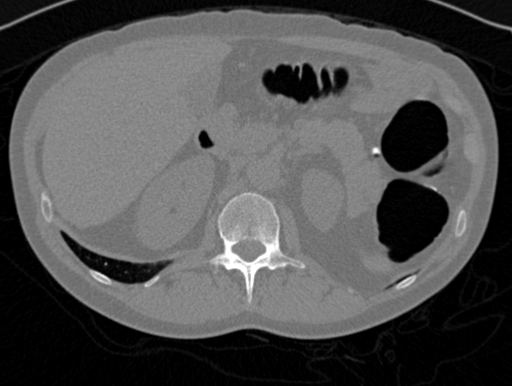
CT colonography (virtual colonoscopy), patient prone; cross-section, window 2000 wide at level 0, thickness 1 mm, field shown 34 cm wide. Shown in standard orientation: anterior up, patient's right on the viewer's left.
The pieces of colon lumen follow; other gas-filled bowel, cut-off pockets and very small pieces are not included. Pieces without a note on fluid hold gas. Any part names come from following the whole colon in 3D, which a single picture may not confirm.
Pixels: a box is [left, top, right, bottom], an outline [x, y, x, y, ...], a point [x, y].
Height: about 12 cm above the top of the iliac crests. 5 separate pieces of colon lumen.
| Part | Side | Place | Width |
| --- | --- | --- | --- |
| transverse colon | on the patient's left | outline [305, 64, 311, 68, 315, 76, 319, 92, 316, 97, 310, 95, 305, 101, 298, 101, 292, 96, 269, 90, 264, 83, 263, 78, 265, 74, 268, 71, 274, 73, 281, 65, 289, 66, 292, 72, 297, 67, 297, 77, 300, 80] | 1.6 cm |
| transverse colon | on the patient's left | [321, 69, 330, 93] | 0.5 cm |
| transverse colon | on the patient's left | [335, 69, 347, 88] | 0.8 cm |
| descending colon | on the patient's left | [377, 180, 447, 261] | 4.2 cm |
| transverse colon near the left colic (splenic) flexure | on the patient's left | [382, 101, 447, 171] | 3.7 cm |